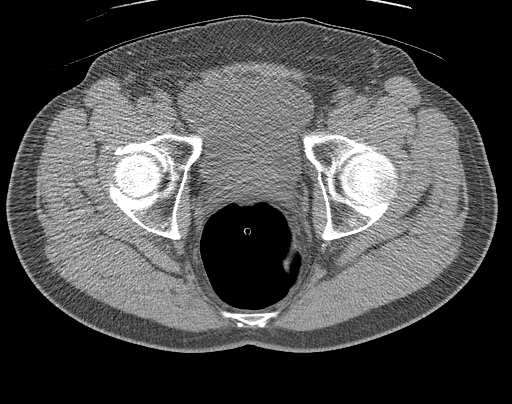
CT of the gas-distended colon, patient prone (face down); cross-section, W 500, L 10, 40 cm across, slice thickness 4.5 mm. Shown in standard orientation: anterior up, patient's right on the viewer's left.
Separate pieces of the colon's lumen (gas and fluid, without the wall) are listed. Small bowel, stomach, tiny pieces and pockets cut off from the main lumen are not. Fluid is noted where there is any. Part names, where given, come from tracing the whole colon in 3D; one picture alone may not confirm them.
Boxes give (left top right bottom), outlines (x y x y ...) and points (x y), in pixels.
Height: about 13 cm below the top of the iliac crests. One piece of colon lumen.
| Part | Side | Place | Width |
| --- | --- | --- | --- |
| rectum | near the midline | (201 204 287 308) | 6.1 cm |